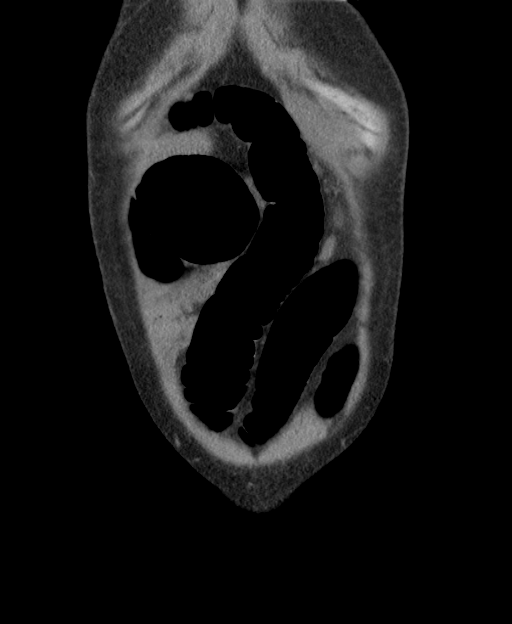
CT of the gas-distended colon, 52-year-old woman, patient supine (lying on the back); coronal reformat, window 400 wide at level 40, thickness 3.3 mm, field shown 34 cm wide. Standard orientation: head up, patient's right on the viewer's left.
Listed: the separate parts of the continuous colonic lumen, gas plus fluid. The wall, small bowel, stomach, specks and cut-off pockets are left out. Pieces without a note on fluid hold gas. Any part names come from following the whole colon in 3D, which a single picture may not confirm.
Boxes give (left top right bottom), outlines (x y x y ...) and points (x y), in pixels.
The open lumen of the colon shows in 6 places.
1. Cecum, on the patient's right: (133 157 256 274); 6.5 cm wide.
2. Hepatic flexure, on the patient's right: (175 109 186 123); 0.7 cm wide.
3. Transverse colon, across the midline: outline (227 89 262 95 289 119 314 175 322 214 321 233 311 263 283 293 270 318 264 323 255 321 260 331 249 339 253 348 250 365 240 367 247 372 246 380 240 384 243 391 230 408 221 411 225 419 215 422 199 413 195 408 198 401 188 397 187 390 192 387 183 379 189 364 188 353 204 308 218 295 218 288 232 266 249 256 266 222 266 210 278 203 265 197 257 184 251 166 255 140 243 138 231 117 224 121 217 115 215 97); 3.9 cm wide.
4. Transverse colon running into the hepatic flexure, on the patient's right: (196 95 211 122); 1.0 cm wide.
5. Transverse colon, on the patient's left: outline (341 266 349 270 353 288 346 318 310 366 282 420 271 425 262 437 254 437 246 423 249 417 259 415 255 400 261 393 260 367 275 322 304 283 320 272); 3.7 cm wide.
6. Sigmoid colon near the descending colon, on the patient's left: outline (344 354 351 356 353 362 352 370 347 385 337 403 329 408 322 404 320 400 321 392 325 386 326 376 331 369 332 361 337 356); 1.5 cm wide.